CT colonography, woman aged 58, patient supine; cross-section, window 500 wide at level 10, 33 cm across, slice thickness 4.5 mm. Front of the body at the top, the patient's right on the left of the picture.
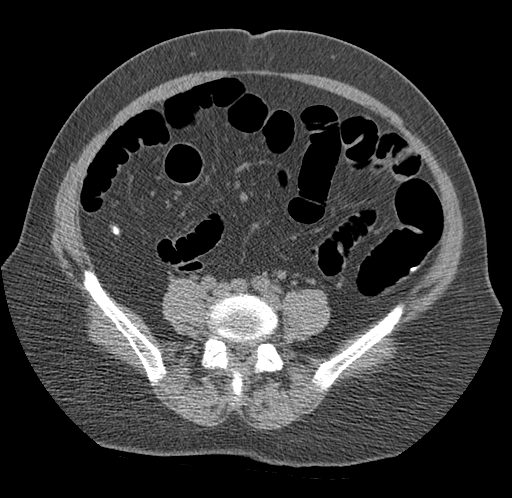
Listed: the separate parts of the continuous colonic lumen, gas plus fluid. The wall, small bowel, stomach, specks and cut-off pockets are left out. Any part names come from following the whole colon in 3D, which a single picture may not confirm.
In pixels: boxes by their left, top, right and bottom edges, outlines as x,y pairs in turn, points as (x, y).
Height: about 1 cm below the iliac crests. 2 separate pieces of colon lumen.
1. Loop of colon, on the patient's right: (l=167, t=97, r=186, b=123); 1.0 cm wide; gas-filled, no fluid.
2. Loop of colon, on the patient's left: outline (413,180,426,184,439,203,439,234,405,272,376,291,365,290,359,282,361,268,390,235,405,230,419,237,428,234,421,227,402,220,398,213,398,192); 2.6 cm wide; gas-filled, no fluid.